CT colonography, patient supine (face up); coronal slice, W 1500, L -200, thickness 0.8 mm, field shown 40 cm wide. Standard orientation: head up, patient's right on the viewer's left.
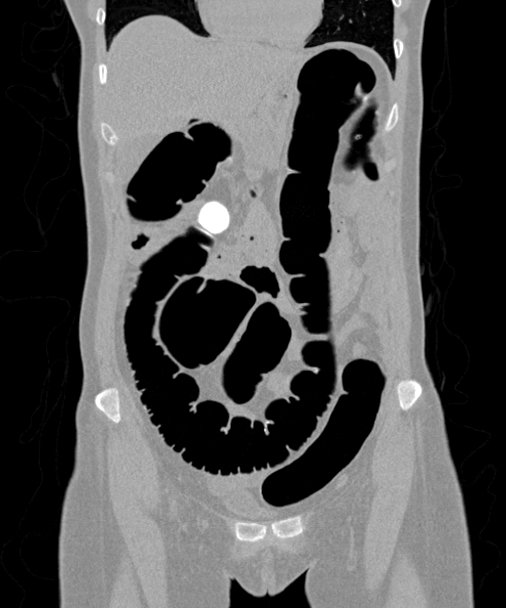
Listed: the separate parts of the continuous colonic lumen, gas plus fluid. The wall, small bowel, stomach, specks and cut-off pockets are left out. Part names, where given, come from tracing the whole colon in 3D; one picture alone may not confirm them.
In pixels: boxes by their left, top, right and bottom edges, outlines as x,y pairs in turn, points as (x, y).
7 separate pieces of colon lumen.
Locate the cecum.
Near the midline, outline (264,303,272,304,287,322,290,337,278,362,269,371,259,374,261,379,254,385,250,398,239,403,224,386,224,367,253,313), 3.5 cm wide, gas-filled, no fluid.
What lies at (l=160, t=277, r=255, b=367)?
Ascending colon near the cecum, 5.3 cm wide, gas only.
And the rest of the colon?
Transverse colon, across the midline, outline (209,202,224,206,228,224,210,235,208,246,198,245,206,257,196,272,173,274,173,285,154,302,150,334,177,366,171,378,184,374,194,380,198,393,188,410,195,414,199,403,214,401,228,415,220,432,226,435,233,418,244,418,251,429,260,422,268,436,268,425,275,423,266,418,268,406,279,399,290,403,290,397,298,401,293,379,321,370,305,361,304,347,328,342,333,354,333,388,309,436,296,449,286,443,281,462,254,465,249,472,239,465,228,474,197,468,183,458,185,446,177,451,166,442,141,399,146,389,137,387,125,338,125,316,142,266,196,228), 3.1 cm wide, about 5% fluid, tagged bright, near 1080 HU, fluid at (l=195, t=202, r=229, b=235).
Right colic (hepatic) flexure running into the ascending colon, on the patient's right, outline (201,124,212,124,224,132,230,141,229,154,215,164,207,180,200,180,204,186,193,199,179,198,174,203,180,208,172,216,157,220,134,216,128,200,136,200,127,190,143,162,171,133,180,132,193,141,189,130), 4.5 cm wide, no fluid.
Sigmoid colon near the descending colon, on the patient's left, outline (358,359,375,363,384,380,370,431,350,461,320,488,296,502,281,506,269,503,262,493,264,481,300,458,320,436,339,398,349,393,343,386,345,367), 3.3 cm wide, gas only.
Splenic flexure running into the transverse colon, on the patient's left, outline (331,49,346,50,365,62,374,75,374,84,367,92,360,81,356,83,349,100,359,102,337,129,326,186,330,236,325,250,318,253,327,271,328,329,318,333,310,332,302,318,308,313,304,307,310,303,296,301,290,290,291,280,306,274,289,273,280,261,282,244,291,240,284,235,280,200,286,178,294,173,288,169,288,154,301,102,301,70,314,56), 4.3 cm wide, almost all gas.
Descending colon near the splenic flexure, on the patient's left, outline (368,108,373,108,374,116,371,123,373,133,365,143,366,160,375,166,377,174,375,179,370,178,366,174,363,160,358,160,352,165,352,167,350,164,348,165,346,161,351,152,352,142,362,137,361,133,353,133), 1.2 cm wide, gas only.